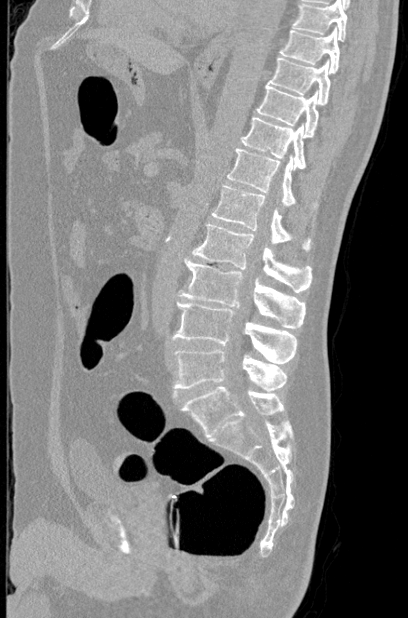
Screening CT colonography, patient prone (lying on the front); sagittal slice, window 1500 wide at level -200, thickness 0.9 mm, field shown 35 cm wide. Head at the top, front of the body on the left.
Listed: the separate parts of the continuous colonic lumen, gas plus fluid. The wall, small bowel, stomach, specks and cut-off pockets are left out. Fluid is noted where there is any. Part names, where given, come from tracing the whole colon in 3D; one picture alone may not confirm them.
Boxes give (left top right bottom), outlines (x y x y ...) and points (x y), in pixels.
The plane lies 1 cm left of the midline. Colon lumen: 6 pieces.
Loop of colon at (78 77 116 144): 3.2 cm wide. Loop of colon at outline (123 274 130 279 132 285 132 307 128 321 109 340 94 340 101 348 101 355 92 368 85 367 81 347 93 304 106 283 113 276): 3.3 cm wide. Loop of colon at (118 392 164 440): 3.4 cm wide. Loop of colon at (120 455 146 480): 2.0 cm wide. Loop of colon at outline (176 428 189 432 223 460 190 484 160 473 153 461 155 447 168 432): 3.9 cm wide. Rectum at (174 464 264 555): 5.8 cm wide.